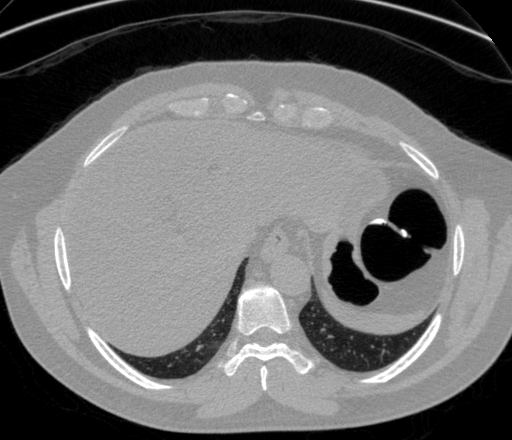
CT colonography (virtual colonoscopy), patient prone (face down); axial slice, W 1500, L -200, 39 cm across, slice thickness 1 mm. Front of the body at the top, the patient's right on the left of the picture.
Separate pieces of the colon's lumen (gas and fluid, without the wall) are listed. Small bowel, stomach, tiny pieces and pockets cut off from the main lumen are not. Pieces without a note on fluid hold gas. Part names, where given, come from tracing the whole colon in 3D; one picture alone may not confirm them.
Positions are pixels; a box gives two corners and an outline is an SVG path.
The slice lies about 23 cm above the top of the iliac crests. The open lumen of the colon shows in one place.
| Part | Side | Place | Width | Content |
| --- | --- | --- | --- | --- |
| colonic loop | on the patient's left | outline M409 190L424 192L433 200L443 219L445 239L440 247L423 245L422 251L429 256L420 266L397 279H381L365 265L362 235L372 220L381 218L386 221L385 226L403 239H410L412 236L404 227L389 219L393 202Z | 3.6 cm | under 5% fluid, contrast-tagged, about 490 HU, up to 6 mm deep, fluid at x1=370 y1=218 x2=386 y2=225 |